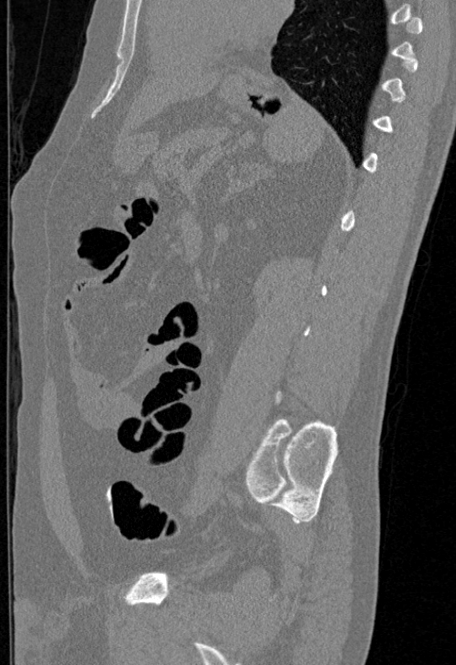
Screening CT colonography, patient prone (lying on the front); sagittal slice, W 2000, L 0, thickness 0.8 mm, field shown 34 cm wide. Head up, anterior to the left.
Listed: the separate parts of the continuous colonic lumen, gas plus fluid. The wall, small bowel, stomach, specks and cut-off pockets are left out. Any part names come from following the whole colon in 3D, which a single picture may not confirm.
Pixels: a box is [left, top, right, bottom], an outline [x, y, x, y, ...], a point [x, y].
The plane lies 3 cm left of the midline. The open lumen of the colon shows in 2 places.
Transverse colon at [78, 228, 128, 269]: 2.5 cm wide, gas-filled, no fluid. Sigmoid colon at outline [120, 481, 129, 483, 141, 494, 138, 502, 140, 509, 150, 504, 156, 506, 160, 514, 166, 515, 157, 536, 128, 538, 121, 532, 115, 519, 111, 517, 107, 497, 108, 488]: 2.3 cm wide, 5% of it is fluid, tagged bright, near 710 HU, up to 5 mm deep, fluid at [107, 488, 112, 508].